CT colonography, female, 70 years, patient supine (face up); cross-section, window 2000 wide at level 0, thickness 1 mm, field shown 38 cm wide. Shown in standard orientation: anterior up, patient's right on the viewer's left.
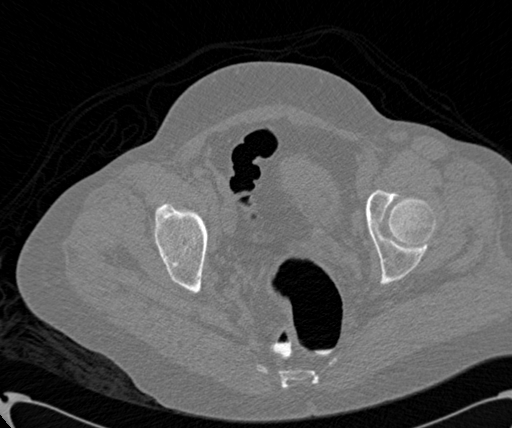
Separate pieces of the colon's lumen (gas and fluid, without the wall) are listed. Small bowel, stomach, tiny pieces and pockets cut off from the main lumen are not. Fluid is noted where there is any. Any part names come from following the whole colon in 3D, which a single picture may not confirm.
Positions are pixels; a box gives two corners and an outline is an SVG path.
Level: about 12 cm below the iliac crests. Colon lumen: 3 pieces.
Sigmoid colon, near the midline, at outline M259 130H267L271 133L276 140V147L268 156L264 157L259 154L251 160V163L257 166L259 170L258 177L251 181L253 187L249 190L242 189L235 192L230 185V180L235 175L232 160L233 151L238 145L245 142L246 136Z: 1.9 cm wide. Rectum at outline M288 260L308 261L320 268L339 295V334L327 354L307 350L298 336L290 298L273 284L280 266Z: 3.6 cm wide, a little fluid, contrast-tagged, about 450 HU, up to 7 mm deep, fluid at x1=308 y1=347 x2=332 y2=355. Rectosigmoid region at x1=279 y1=334 x2=288 y2=357: 0.7 cm wide, about 80% fluid, tagged bright, near 920 HU, up to 13 mm deep, fluid at x1=279 y1=340 x2=288 y2=357.